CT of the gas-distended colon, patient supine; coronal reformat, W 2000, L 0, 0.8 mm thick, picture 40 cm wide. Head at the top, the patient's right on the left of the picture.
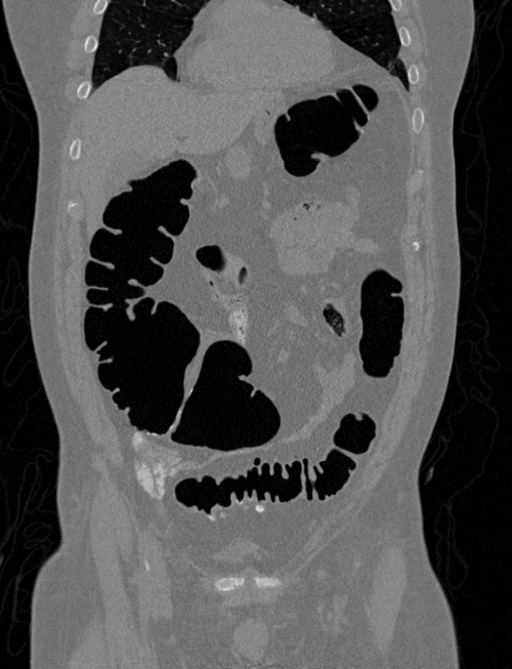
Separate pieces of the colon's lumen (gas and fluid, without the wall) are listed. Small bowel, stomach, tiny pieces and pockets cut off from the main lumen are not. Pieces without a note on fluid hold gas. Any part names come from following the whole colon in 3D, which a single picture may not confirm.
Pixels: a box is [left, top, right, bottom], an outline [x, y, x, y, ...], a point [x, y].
The open lumen of the colon shows in 9 places.
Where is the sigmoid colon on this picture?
Across the midline, outline [295, 461, 300, 464, 301, 487, 288, 500, 281, 501, 276, 494, 273, 501, 268, 491, 263, 493, 263, 499, 258, 499, 254, 488, 250, 496, 245, 489, 241, 499, 232, 491, 228, 505, 216, 502, 207, 512, 195, 504, 186, 505, 176, 495, 176, 487, 184, 479, 194, 478, 200, 483, 204, 476, 209, 476, 219, 486, 228, 477, 237, 479, 241, 475, 246, 478, 248, 471, 254, 467, 260, 476, 265, 463, 271, 476, 275, 472, 275, 463, 279, 464, 281, 477, 287, 479, 289, 473, 286, 465, 291, 467], 2.1 cm wide, gas-filled; some tagged residue lies along the wall; on the patient's left, [303, 459, 312, 499], 0.4 cm wide; on the patient's left, outline [333, 450, 349, 458, 354, 463, 354, 467, 347, 468, 348, 476, 334, 494, 325, 494, 324, 498, 321, 499, 314, 486, 317, 479, 314, 466, 317, 471, 322, 474, 324, 469, 320, 465, 320, 462, 325, 461], 1.9 cm wide; sigmoid colon near the descending colon, on the patient's left, [334, 414, 374, 453], 2.4 cm wide.
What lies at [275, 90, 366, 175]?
Left colic (splenic) flexure running into the transverse colon, 4.2 cm wide.
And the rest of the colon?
Ascending colon near the cecum, on the patient's right, outline [180, 160, 195, 173, 190, 196, 179, 199, 187, 219, 176, 235, 157, 226, 172, 241, 171, 256, 161, 262, 151, 255, 161, 276, 147, 285, 129, 278, 126, 282, 142, 294, 123, 300, 130, 321, 136, 318, 135, 305, 150, 298, 151, 315, 159, 303, 170, 303, 198, 333, 183, 372, 182, 400, 159, 433, 132, 424, 131, 408, 119, 408, 113, 399, 120, 388, 111, 390, 99, 378, 99, 365, 114, 358, 100, 360, 105, 339, 90, 348, 85, 317, 91, 306, 107, 311, 114, 304, 90, 302, 90, 289, 109, 288, 88, 285, 85, 276, 90, 261, 115, 267, 90, 250, 99, 229, 123, 233, 104, 222, 110, 201, 130, 193, 132, 181], 5.8 cm wide, gas-filled; some tagged residue lies along the wall.
Cecum, near the midline, outline [219, 341, 233, 342, 246, 351, 250, 370, 246, 375, 238, 375, 238, 379, 252, 386, 250, 398, 259, 390, 276, 409, 278, 428, 262, 444, 223, 450, 172, 439, 206, 351], 5.3 cm wide, gas, with bright residue at its wall.
Left colic (splenic) flexure, on the patient's left, outline [356, 85, 365, 86, 373, 90, 376, 94, 377, 101, 372, 109, 369, 110, 366, 107, 361, 97, 355, 91, 353, 87], 1.1 cm wide.
Descending colon, on the patient's left, [360, 270, 403, 376], 3.2 cm wide.